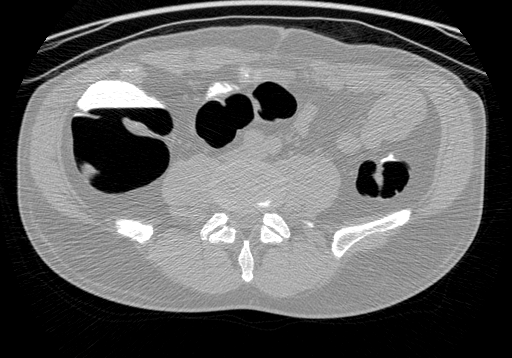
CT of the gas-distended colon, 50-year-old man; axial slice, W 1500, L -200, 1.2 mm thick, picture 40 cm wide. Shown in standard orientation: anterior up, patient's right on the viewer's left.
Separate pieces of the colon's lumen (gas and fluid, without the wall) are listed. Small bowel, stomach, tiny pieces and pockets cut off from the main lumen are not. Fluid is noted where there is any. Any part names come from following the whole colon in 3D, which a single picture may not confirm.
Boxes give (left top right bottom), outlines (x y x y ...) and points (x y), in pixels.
Position: prone (lying on the front), as the fluid layers on the anterior side.
The slice lies about 1 cm below the iliac crests. The open lumen of the colon shows in 4 places.
1. Ascending colon running into the cecum, on the patient's right: (72 81 172 192); 4.3 cm wide; about 20% fluid, tagged (750 HU), up to 24 mm deep, fluid at (86 81 164 111).
2. Sigmoid colon, near the midline: outline (211 88 211 100 223 107 226 106 225 100 229 97 236 94 244 95 250 102 253 114 247 124 235 130 231 140 219 147 214 147 207 142 198 134 196 128 197 114 210 101); 3.0 cm wide; gas-filled; some tagged residue lies along the wall.
3. Sigmoid colon, near the midline: (253 82 296 120); 2.4 cm wide.
4. Junction of the sigmoid and descending colon, on the patient's left: (356 161 408 197); 1.9 cm wide; gas, with bright residue at its wall.